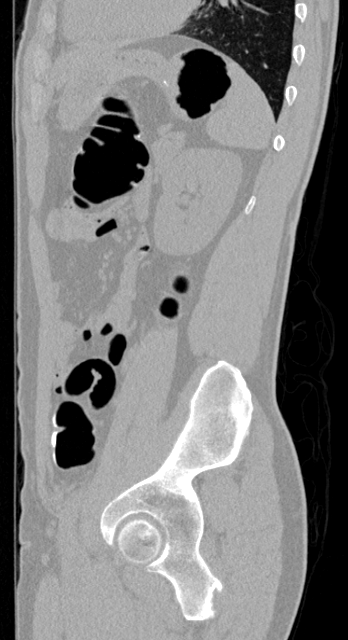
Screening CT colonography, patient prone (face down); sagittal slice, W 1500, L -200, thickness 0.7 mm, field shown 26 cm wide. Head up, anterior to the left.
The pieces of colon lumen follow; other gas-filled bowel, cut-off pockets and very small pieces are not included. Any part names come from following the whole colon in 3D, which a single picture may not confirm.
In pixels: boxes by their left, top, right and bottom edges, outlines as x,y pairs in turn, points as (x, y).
The plane lies 7 cm left of the midline. 5 separate pieces of colon lumen.
1. Sigmoid colon near the descending colon: (l=52, t=402, r=93, b=468); 2.7 cm wide; fluid fills about 5%, contrast-tagged, about 1180 HU, up to 6 mm deep, fluid at (l=52, t=430, r=59, b=447).
2. Transverse colon near the splenic flexure: (l=73, t=115, r=148, b=203); 3.8 cm wide; filled with gas.
3. Splenic flexure running into the transverse colon: (l=104, t=98, r=127, b=111); 0.9 cm wide; filled with gas.
4. Descending colon: (l=161, t=298, r=176, b=316); 1.1 cm wide; filled with gas.
5. Descending colon: (l=175, t=278, r=185, b=291); 0.7 cm wide; no fluid.